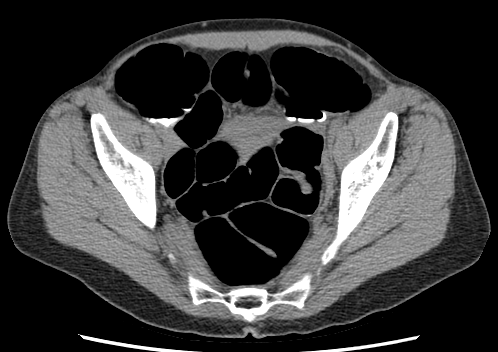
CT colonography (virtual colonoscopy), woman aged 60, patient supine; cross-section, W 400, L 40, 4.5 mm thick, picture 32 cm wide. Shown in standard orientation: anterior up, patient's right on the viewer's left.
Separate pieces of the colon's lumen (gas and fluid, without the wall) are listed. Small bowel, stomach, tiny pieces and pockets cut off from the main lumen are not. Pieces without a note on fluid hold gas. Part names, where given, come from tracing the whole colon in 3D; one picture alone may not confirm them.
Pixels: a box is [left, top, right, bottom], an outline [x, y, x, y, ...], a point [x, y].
Level: about 9 cm below the top of the iliac crests. The open lumen of the colon shows in 7 places.
1. Cecum, on the patient's right: outline [159, 45, 179, 49, 182, 64, 187, 55, 193, 55, 205, 68, 204, 80, 186, 94, 191, 100, 188, 106, 177, 104, 179, 111, 167, 123, 150, 119, 152, 114, 128, 95, 125, 98, 118, 88, 121, 69, 131, 61, 132, 76, 137, 83, 140, 77, 137, 56]; 3.3 cm wide; under 5% fluid, tagged (510 HU), up to 6 mm deep, fluid at [150, 115, 174, 123].
2. Rectosigmoid region, near the midline: outline [213, 219, 223, 220, 246, 243, 276, 263, 277, 269, 263, 280, 231, 283, 222, 279, 197, 236, 197, 229]; 2.8 cm wide.
3. Sigmoid colon, near the midline: outline [255, 204, 265, 204, 305, 222, 304, 235, 285, 260, 280, 260, 273, 246, 248, 234, 232, 217, 232, 214, 238, 210]; 2.4 cm wide.
4. Sigmoid colon, on the patient's left: outline [282, 180, 290, 180, 294, 184, 297, 191, 303, 196, 316, 196, 317, 201, 311, 212, 299, 211, 285, 205, 278, 204, 274, 201, 274, 192]; 1.5 cm wide.
5. Transverse colon, on the patient's left: outline [297, 49, 334, 60, 355, 74, 360, 82, 359, 89, 345, 109, 332, 110, 314, 105, 312, 108, 321, 114, 321, 119, 301, 121, 290, 118, 300, 117, 301, 104, 277, 80, 274, 58, 281, 51, 289, 50, 291, 53]; 3.3 cm wide; under 5% fluid, tagged (450 HU), up to 4 mm deep, fluid at [295, 116, 313, 121].
6. Sigmoid colon, on the patient's left: outline [295, 128, 310, 132, 321, 138, 319, 160, 311, 167, 317, 175, 316, 180, 313, 180, 304, 170, 281, 163, 277, 148, 278, 146, 282, 147, 286, 142, 284, 133]; 2.3 cm wide.
7. Transverse colon, on the patient's left: [353, 88, 367, 108]; 0.6 cm wide.